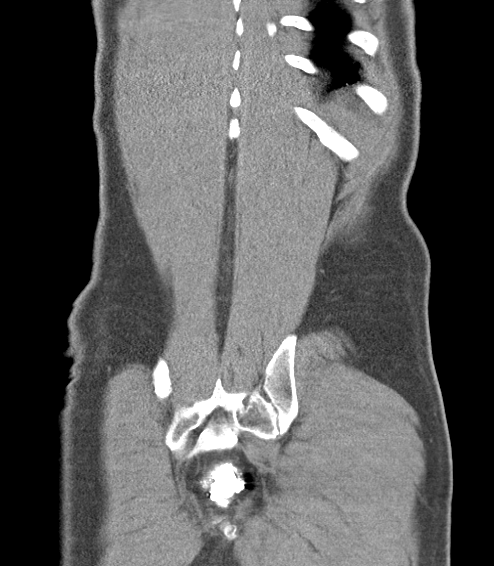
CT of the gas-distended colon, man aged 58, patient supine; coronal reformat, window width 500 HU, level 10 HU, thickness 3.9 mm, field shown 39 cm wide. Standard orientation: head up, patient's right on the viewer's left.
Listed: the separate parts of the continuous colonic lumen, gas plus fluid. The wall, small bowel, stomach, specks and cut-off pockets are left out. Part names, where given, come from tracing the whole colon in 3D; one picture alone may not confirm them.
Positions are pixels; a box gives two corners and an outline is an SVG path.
One piece of colon lumen.
Rectum at outline M225 466H228L230 468L235 477L241 482V486L237 490H232L226 494L223 497L224 503H221L218 499L211 497V489L209 484L214 481L211 477V473L218 468Z: 1.8 cm wide, fluid-filled, almost no gas, tagged (2860 HU).